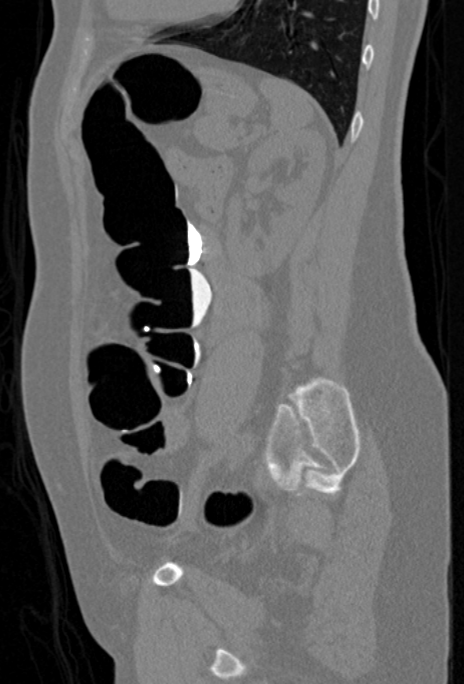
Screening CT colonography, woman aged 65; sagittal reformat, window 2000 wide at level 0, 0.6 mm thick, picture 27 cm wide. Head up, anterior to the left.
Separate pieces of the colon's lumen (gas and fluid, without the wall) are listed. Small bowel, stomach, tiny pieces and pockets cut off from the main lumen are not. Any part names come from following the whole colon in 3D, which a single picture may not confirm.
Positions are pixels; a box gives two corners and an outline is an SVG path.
Position: supine, as the fluid layers on the posterior side.
The plane lies 6 cm left of the midline. Colon lumen: 6 pieces.
Transverse colon at outline M107 83L123 101L125 121L141 132L162 161L173 183L174 207L202 238V252L192 268L207 281L211 298L199 323L176 328H151L145 324L140 329L143 333H184L194 337L199 357L190 368L151 353L146 344L151 337L139 335L132 324L131 315L137 304L160 306L162 300L142 295L126 283L117 267L122 251L141 243L121 245L104 226L105 197L95 182L82 137V123L93 94Z: 4.1 cm wide, about 10% fluid, contrast-tagged, about 960 HU, fluid at x1=184 y1=221 x2=211 y2=327 and x1=192 y1=337 x2=199 y2=366. Transverse colon at x1=88 y1=344 x2=160 y2=429: 3.6 cm wide, no fluid. Sigmoid colon at outline M111 460L140 472V477L132 483L135 490L139 491L150 481L173 483L178 493L173 521L166 525H155L113 510L105 499L101 481L103 468Z: 2.4 cm wide, gas, with bright residue at its wall. Left colic (splenic) flexure at x1=114 y1=55 x2=200 y2=123: 3.6 cm wide, gas-filled, no fluid. Transverse colon at outline M156 362L174 367L178 370L190 371L191 384L189 387H186L184 391L179 395H168L165 392L164 384L160 374L162 369Z: 1.4 cm wide, about 15% fluid, tagged bright, near 1040 HU, up to 4 mm deep, fluid at x1=185 y1=370 x2=191 y2=387. Sigmoid colon at x1=205 y1=493 x2=251 y2=525: 1.8 cm wide, gas only.